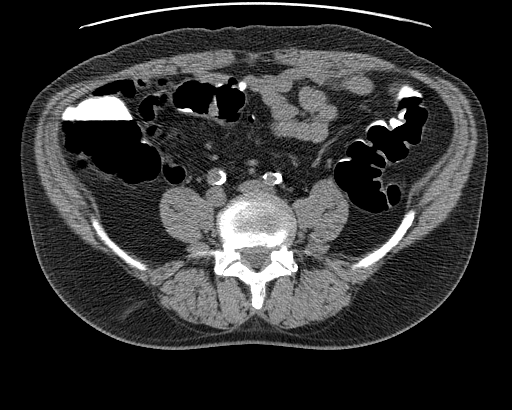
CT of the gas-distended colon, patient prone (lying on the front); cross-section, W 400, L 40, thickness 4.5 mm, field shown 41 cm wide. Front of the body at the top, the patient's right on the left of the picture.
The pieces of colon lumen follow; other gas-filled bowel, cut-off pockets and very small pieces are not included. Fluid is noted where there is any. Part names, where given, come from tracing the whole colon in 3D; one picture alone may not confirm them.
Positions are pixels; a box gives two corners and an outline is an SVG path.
Height: at the top of the iliac crests. 6 separate pieces of colon lumen.
| Part | Side | Place | Width | Content |
| --- | --- | --- | --- | --- |
| cecum | on the patient's right | outline M102 98L118 100L138 129V143L152 153L154 150L158 166L150 177L132 182L118 170L102 169L95 160L98 154L94 151L88 154L86 145L75 137L78 106L84 101Z | 4.3 cm | fluid fills about 25%, tagged (940 HU), up to 20 mm deep, fluid at x1=77 y1=98 x2=130 y2=122 |
| sigmoid colon | on the patient's right | x1=177 y1=82 x2=211 y2=112 | 1.9 cm | gas-filled; some tagged residue lies along the wall |
| sigmoid colon | near the midline | x1=216 y1=87 x2=243 y2=117 | 1.7 cm | gas-filled; some tagged residue lies along the wall |
| descending colon near the sigmoid colon | on the patient's left | outline M356 143H362L370 148L383 160L382 166L372 161L367 162L371 169L380 172L370 177L372 183L379 184L376 192L378 195L382 194L385 201L384 206L376 211L356 203L349 192L336 180V167L340 163L350 162L353 159L348 152Z | 2.5 cm | gas-filled; some tagged residue lies along the wall |
| sigmoid-descending junction | on the patient's left | outline M405 89L419 94L417 97L419 100L413 105L426 113L419 125L418 140L411 142L402 138L401 142L406 152L403 156L392 160L384 150L374 145L369 138V132L371 125L378 121L388 122L391 119L399 118L403 125L408 121L405 117L408 107L403 104L402 99H399Z | 2.2 cm | about 20% fluid, tagged bright, near 630 HU, up to 11 mm deep, fluid at x1=399 y1=89 x2=419 y2=100 and x1=371 y1=118 x2=402 y2=131 |
| descending colon | on the patient's left | x1=388 y1=187 x2=397 y2=202 | 0.6 cm | gas |